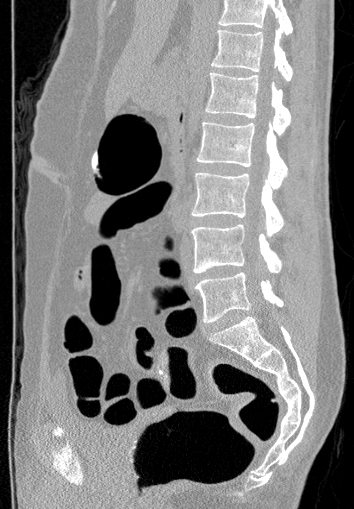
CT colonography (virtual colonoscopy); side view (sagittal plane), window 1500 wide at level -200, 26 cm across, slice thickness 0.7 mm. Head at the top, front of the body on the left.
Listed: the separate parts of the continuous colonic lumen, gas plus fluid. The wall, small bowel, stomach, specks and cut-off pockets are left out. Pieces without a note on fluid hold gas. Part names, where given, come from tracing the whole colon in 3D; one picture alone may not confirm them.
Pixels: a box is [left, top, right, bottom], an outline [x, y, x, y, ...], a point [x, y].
Position: prone (face down), as the fluid layers on the front side.
The plane lies in the midline. Colon lumen: 4 pieces.
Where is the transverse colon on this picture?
[92, 115, 161, 194], 4.5 cm wide, under 5% fluid, tagged (830 HU), up to 6 mm deep, fluid at [92, 153, 99, 172].
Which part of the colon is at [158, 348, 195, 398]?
Sigmoid colon, 1.9 cm wide, 20% of it is fluid, about 130 HU, up to 10 mm deep, fluid at [158, 349, 171, 382].
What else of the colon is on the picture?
Rectum, [134, 412, 253, 486], 5.0 cm wide.
Upper rectum or lowest sigmoid colon, outline [221, 364, 229, 365, 260, 380, 273, 393, 269, 401, 277, 405, 276, 421, 272, 434, 266, 439, 263, 440, 249, 429, 236, 414, 238, 409, 241, 410, 255, 399, 257, 394, 248, 390, 233, 393, 221, 391, 213, 375, 215, 368], 2.4 cm wide, gas, with bright residue at its wall.